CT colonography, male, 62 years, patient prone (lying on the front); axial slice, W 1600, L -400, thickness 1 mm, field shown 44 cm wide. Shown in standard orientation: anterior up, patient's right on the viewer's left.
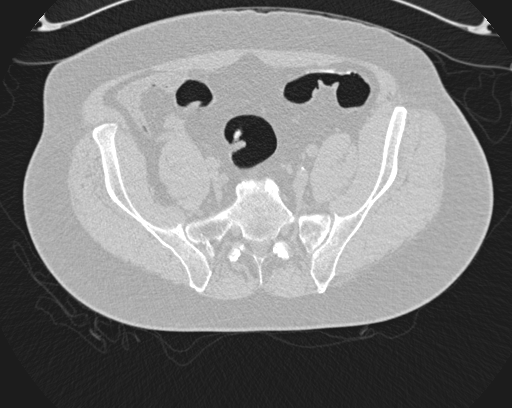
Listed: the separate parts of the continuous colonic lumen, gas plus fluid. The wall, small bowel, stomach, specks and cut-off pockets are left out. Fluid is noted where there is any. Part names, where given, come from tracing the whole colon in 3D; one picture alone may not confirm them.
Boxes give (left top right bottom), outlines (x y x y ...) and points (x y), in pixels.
Level: about 6 cm below the top of the iliac crests. The open lumen of the colon shows in 3 places.
Colonic loop, on the patient's right, at (176 80 211 105): 1.7 cm wide. Colonic loop, near the midline, at (225 116 276 166): 2.5 cm wide. Colonic loop, on the patient's left, at outline (351 73 361 78 369 88 366 98 359 105 342 106 339 103 337 90 340 83 337 80 326 84 318 78 316 80 317 87 315 86 312 89 310 97 303 102 290 100 284 94 288 83 309 74 343 76): 2.5 cm wide, gas-filled; some tagged residue lies along the wall.